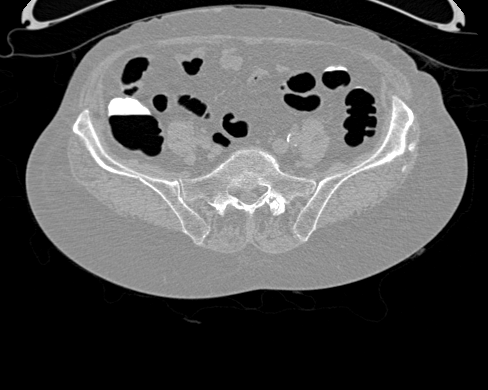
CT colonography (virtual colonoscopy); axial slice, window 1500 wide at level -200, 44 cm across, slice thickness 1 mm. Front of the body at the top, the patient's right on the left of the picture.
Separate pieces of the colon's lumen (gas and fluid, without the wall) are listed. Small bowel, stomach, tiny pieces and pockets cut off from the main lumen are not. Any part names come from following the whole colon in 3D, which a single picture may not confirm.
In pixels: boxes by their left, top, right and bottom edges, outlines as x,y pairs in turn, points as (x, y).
Patient prone: fluid settles along the front wall.
Height: about 4 cm below the top of the iliac crests. Colon lumen: 3 pieces.
1. Cecum, on the patient's right: (l=109, t=98, r=162, b=155); 3.8 cm wide; 30% of it is fluid, contrast-tagged, about 1060 HU, up to 17 mm deep, fluid at (l=109, t=98, r=149, b=116).
2. Sigmoid colon, on the patient's left: (l=322, t=67, r=349, b=88); 1.8 cm wide; 10% of it is fluid, contrast-tagged, about 700 HU, up to 4 mm deep, fluid at (l=326, t=67, r=339, b=71).
3. Sigmoid-descending junction, on the patient's left: (l=344, t=89, r=375, b=145); 1.8 cm wide; gas-filled, no fluid.
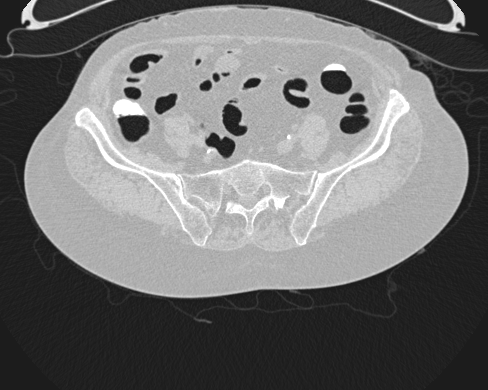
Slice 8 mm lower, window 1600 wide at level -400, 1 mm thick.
4 separate pieces of colon lumen.
1. Cecum, on the patient's right: (l=118, t=100, r=148, b=140); 2.4 cm wide; about 40% fluid, tagged bright, near 960 HU, up to 16 mm deep, fluid at (l=118, t=100, r=143, b=117).
2. Sigmoid colon, on the patient's left: (l=321, t=65, r=351, b=93); 2.3 cm wide; 15% of it is fluid, tagged bright, near 990 HU, up to 6 mm deep, fluid at (l=325, t=65, r=344, b=71).
3. Sigmoid-descending junction, on the patient's left: (l=340, t=105, r=367, b=132); 1.4 cm wide; no fluid.
4. Sigmoid-descending junction, on the patient's left: (l=350, t=94, r=363, b=101); 0.7 cm wide; gas only.
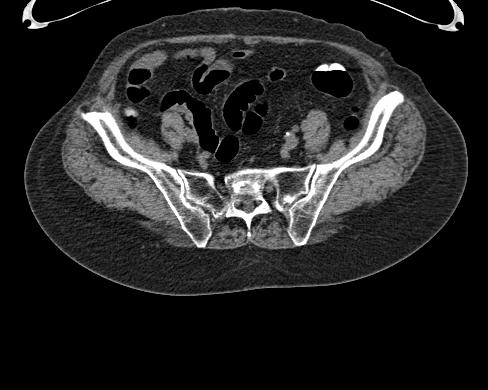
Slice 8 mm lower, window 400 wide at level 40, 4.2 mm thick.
Colon lumen: 2 pieces.
1. Sigmoid colon, near the midline: (l=245, t=114, r=259, b=131); 1.1 cm wide; no fluid.
2. Sigmoid colon, on the patient's left: (l=314, t=64, r=350, b=95); 2.4 cm wide; about 15% fluid, tagged bright, near 1020 HU, up to 8 mm deep, fluid at (l=318, t=64, r=343, b=72).